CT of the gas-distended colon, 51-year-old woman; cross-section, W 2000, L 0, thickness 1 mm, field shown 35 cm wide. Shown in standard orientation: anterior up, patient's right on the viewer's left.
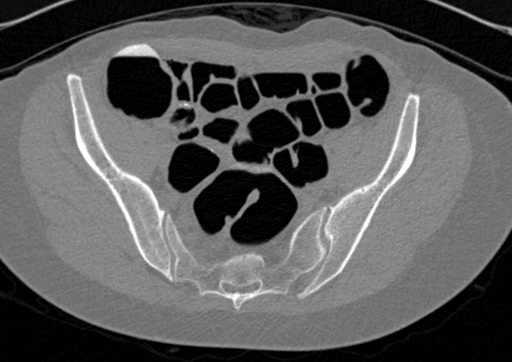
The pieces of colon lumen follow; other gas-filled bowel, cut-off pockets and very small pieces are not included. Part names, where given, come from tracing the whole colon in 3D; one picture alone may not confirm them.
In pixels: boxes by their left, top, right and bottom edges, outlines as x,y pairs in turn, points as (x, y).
The fluid lies against the anterior wall of the bowel, so the patient is prone (face down).
Height: about 8 cm below the iliac crests. 5 separate pieces of colon lumen.
Cecum, on the patient's right, at (l=108, t=45, r=171, b=118): 3.9 cm wide, 10% of it is fluid, contrast-tagged, about 700 HU, up to 10 mm deep, fluid at (l=115, t=45, r=157, b=59). Sigmoid colon, on the patient's right, at (l=169, t=144, r=218, b=191): 2.6 cm wide, gas only. Sigmoid colon, near the midline, at (l=194, t=171, r=296, b=242): 2.6 cm wide, gas-filled, no fluid. Sigmoid colon, on the patient's left, at (l=274, t=142, r=326, b=186): 1.9 cm wide, no fluid. Sigmoid colon, on the patient's left, at (l=346, t=56, r=388, b=115): 2.3 cm wide, gas-filled, no fluid.